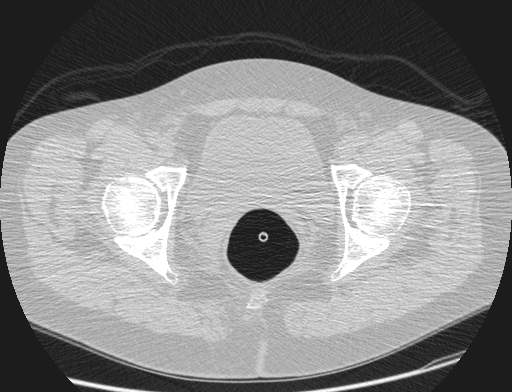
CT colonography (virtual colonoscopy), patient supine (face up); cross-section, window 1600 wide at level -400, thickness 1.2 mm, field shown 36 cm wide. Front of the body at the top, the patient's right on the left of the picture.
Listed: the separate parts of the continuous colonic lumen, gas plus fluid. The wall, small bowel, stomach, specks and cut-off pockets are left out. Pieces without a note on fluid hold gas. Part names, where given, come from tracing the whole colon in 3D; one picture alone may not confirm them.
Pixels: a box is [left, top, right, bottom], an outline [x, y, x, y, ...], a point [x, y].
Height: about 15 cm below the top of the iliac crests. Colon lumen: one piece.
Rectum, near the midline, at [228, 210, 298, 281]: 4.4 cm wide.